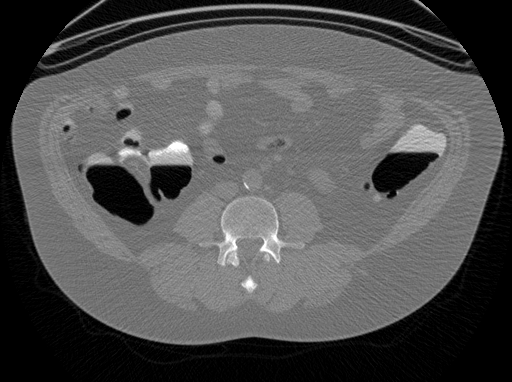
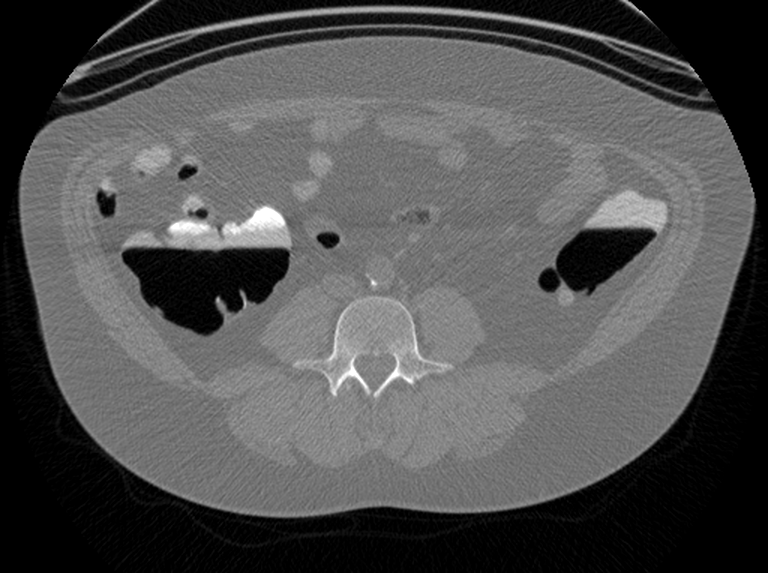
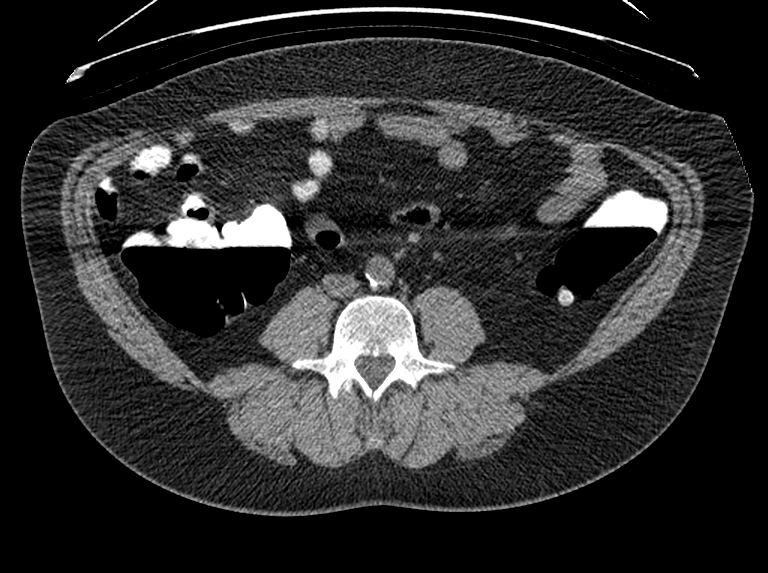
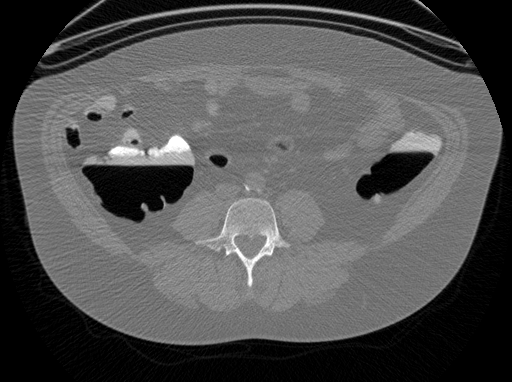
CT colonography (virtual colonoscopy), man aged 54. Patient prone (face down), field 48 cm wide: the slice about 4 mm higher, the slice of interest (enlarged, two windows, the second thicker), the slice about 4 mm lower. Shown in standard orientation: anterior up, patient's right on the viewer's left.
Level: about 2 cm above the top of the iliac crests.
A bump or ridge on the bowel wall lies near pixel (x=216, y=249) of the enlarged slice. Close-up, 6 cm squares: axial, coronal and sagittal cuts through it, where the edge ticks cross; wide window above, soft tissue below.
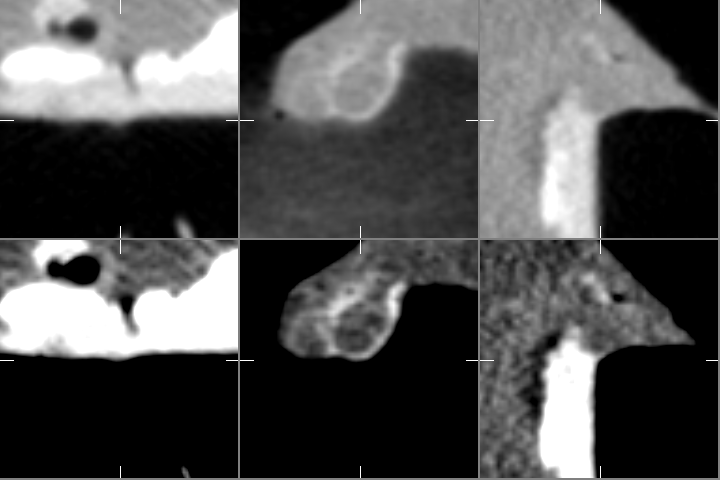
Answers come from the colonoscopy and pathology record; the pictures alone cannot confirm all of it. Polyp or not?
No polyp was recorded on CT colonography or optical colonoscopy, so a look-alike is likely.